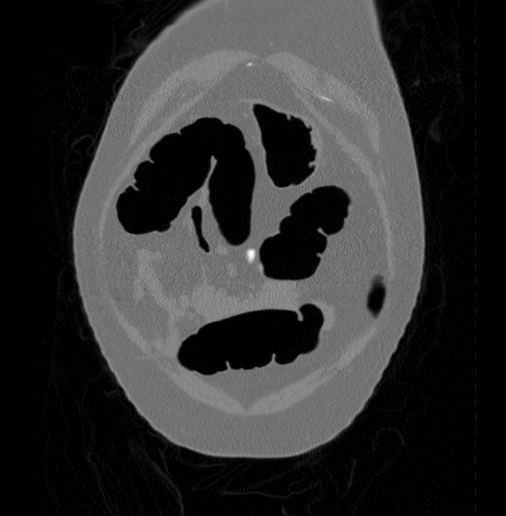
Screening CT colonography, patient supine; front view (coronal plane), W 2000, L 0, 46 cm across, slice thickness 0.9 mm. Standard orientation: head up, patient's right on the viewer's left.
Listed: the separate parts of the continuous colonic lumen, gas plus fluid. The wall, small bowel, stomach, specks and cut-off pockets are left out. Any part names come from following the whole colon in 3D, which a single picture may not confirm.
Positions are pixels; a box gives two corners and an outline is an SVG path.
4 separate pieces of colon lumen.
1. Transverse colon, on the patient's right: outline M202 118H214L236 127L252 161L254 177L245 239L230 243L214 214L209 188L217 164L213 154L201 185L186 197L166 229L140 233L125 229L117 203L130 186L139 190L135 185L139 165L154 162L151 149L166 135L180 134L182 128Z; 5.1 cm wide; filled with gas.
2. Sigmoid colon, across the midline: x1=178 y1=305 x2=322 y2=374; 5.0 cm wide; gas-filled, no fluid.
3. Transverse colon, on the patient's left: outline M332 186L347 196L346 216L340 229L334 232L328 234L320 226L316 229L325 237V245L321 252L315 253L319 260L314 271L305 278L266 275L260 256L262 244L281 232L280 224L292 215L291 206L301 196Z; 4.4 cm wide; gas-filled, no fluid.
4. Descending colon, on the patient's left: x1=368 y1=285 x2=383 y2=312; 1.3 cm wide; no fluid.